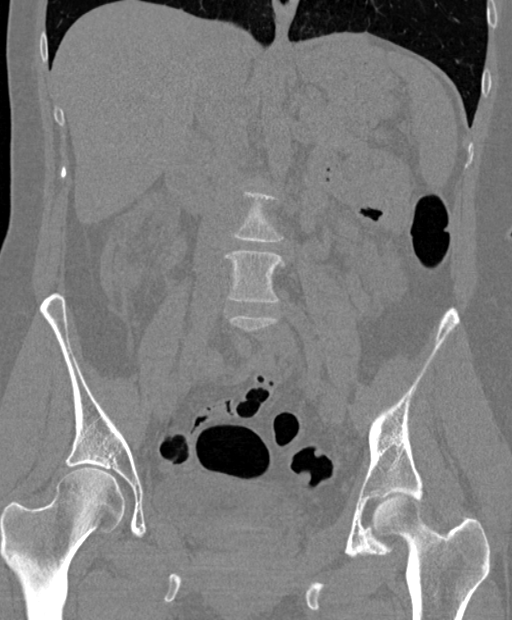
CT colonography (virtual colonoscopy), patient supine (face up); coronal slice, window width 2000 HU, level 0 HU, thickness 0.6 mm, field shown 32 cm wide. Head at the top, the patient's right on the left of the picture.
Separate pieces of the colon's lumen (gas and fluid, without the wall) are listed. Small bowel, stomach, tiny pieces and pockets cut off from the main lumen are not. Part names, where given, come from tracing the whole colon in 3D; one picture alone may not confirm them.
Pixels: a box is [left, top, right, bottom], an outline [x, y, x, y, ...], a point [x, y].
5 separate pieces of colon lumen.
Ascending colon, on the patient's right, at [108, 209, 164, 254]: 2.4 cm wide, fluid-filled, almost no gas, untagged (0 HU). Sigmoid colon near the rectum, near the midline, at [197, 425, 268, 477]: 3.0 cm wide, gas-filled, no fluid. Sigmoid colon, near the midline, at [274, 412, 297, 445]: 1.5 cm wide, no fluid. Sigmoid colon, on the patient's left, at outline [305, 448, 313, 448, 313, 455, 317, 459, 319, 457, 325, 456, 330, 461, 331, 470, 329, 476, 321, 478, 315, 484, 310, 483, 312, 475, 309, 469, 302, 469, 299, 472, 296, 472, 292, 468, 294, 456]: 1.3 cm wide, gas-filled, no fluid. Descending colon, on the patient's left, at [411, 196, 448, 265]: 2.1 cm wide, no fluid.